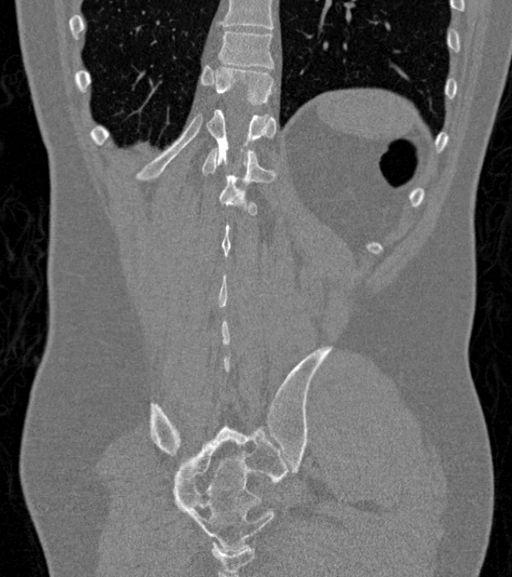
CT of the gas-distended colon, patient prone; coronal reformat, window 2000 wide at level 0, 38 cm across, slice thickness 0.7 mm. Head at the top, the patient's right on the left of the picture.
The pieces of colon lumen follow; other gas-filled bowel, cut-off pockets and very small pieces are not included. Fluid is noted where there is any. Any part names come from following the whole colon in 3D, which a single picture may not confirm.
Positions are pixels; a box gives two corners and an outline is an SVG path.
Colon lumen: one piece.
1. Descending colon, on the patient's left: x1=380 y1=139 x2=416 y2=186; 2.5 cm wide.